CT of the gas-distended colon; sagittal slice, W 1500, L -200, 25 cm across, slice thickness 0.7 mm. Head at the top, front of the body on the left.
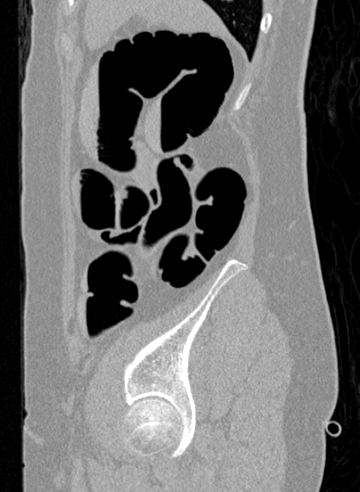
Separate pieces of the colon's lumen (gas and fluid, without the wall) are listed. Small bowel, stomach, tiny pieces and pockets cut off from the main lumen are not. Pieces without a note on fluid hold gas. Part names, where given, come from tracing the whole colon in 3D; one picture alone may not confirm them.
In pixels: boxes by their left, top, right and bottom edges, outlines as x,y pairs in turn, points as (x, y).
Patient prone: fluid settles along the anterior wall.
The plane lies 9 cm left of the midline. The open lumen of the colon shows in 6 places.
1. Transverse colon: (l=67, t=169, r=114, b=229); 2.7 cm wide; about 20% fluid, untagged (30 HU), up to 11 mm deep, fluid at (l=67, t=169, r=82, b=210).
2. Junction of the sigmoid and descending colon: outline (109,252,119,253,129,262,130,275,123,272,121,276,136,286,136,300,121,299,119,304,131,309,128,316,95,334,88,334,86,340,80,340,81,334,75,329,77,314,71,305,80,300,84,272,92,262); 2.9 cm wide; fluid fills about 20%, not tagged, about 80 HU, fluid at outline (86,270,88,270,87,291,93,293,93,295,89,296,86,301,86,325,88,330,87,338,86,340,80,340,81,334,78,330,75,329,77,326,77,314,71,308,71,305,80,300,80,293,83,289,81,284,84,279,84,272).
3. Stretch from the descending colon to the transverse colon: (l=78, t=31, r=232, b=170); 4.0 cm wide; about 15% fluid, untagged (90 HU), up to 15 mm deep, fluid at (l=78, t=63, r=99, b=160) and (l=142, t=99, r=161, b=148).
4. Transverse colon: (l=121, t=187, r=148, b=228); 1.7 cm wide.
5. Descending colon: outline (178,236,185,236,187,239,180,259,186,261,189,257,194,259,197,256,204,264,204,267,187,284,177,287,172,285,170,281,162,278,164,270,162,267,160,268,159,264,165,247,173,238); 1.8 cm wide.
6. Descending colon: (l=196, t=167, r=245, b=260); 2.5 cm wide.